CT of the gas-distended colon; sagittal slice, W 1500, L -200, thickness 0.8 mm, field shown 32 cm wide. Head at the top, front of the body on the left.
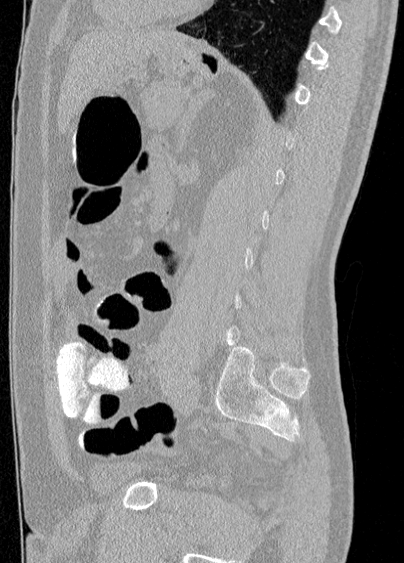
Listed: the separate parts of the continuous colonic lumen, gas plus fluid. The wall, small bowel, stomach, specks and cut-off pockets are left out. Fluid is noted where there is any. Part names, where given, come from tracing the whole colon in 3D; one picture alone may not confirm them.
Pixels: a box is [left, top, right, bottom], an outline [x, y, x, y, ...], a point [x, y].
Position: prone (lying on the front), as the fluid layers on the front side.
The plane lies 3 cm left of the midline. The open lumen of the colon shows in 2 places.
1. Transverse colon: [72, 97, 140, 185]; 5.0 cm wide; a little fluid, contrast-tagged, about 380 HU, up to 5 mm deep, fluid at [72, 135, 77, 163].
2. Sigmoid colon: outline [157, 403, 164, 403, 171, 409, 175, 422, 168, 432, 155, 432, 137, 448, 122, 453, 91, 452, 81, 448, 81, 432, 108, 428, 113, 430, 124, 418, 128, 418, 131, 426, 137, 431, 139, 425, 135, 414, 140, 408]; 2.1 cm wide; fluid fills about 5%, tagged bright, near 520 HU, up to 6 mm deep, fluid at [79, 431, 86, 450].